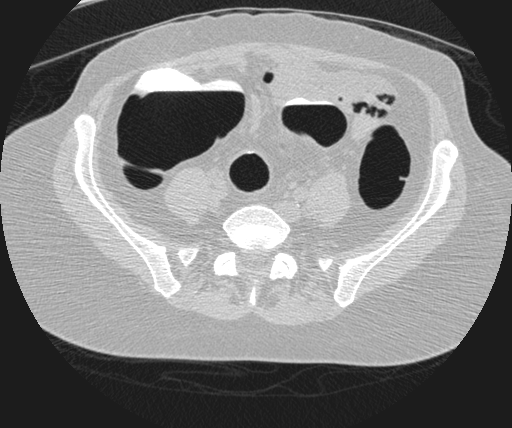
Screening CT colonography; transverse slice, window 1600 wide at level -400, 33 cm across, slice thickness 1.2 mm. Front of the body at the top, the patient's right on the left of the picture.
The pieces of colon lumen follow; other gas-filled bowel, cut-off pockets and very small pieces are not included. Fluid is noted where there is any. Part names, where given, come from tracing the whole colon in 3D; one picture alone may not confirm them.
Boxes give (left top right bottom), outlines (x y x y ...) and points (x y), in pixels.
Position: prone (face down), as the fluid layers on the front side.
Level: about 3 cm below the iliac crests. 4 separate pieces of colon lumen.
1. Ascending colon near the cecum, on the patient's right: outline (163 68 176 70 202 85 217 80 235 82 242 90 243 111 237 123 223 136 217 135 202 152 166 169 137 167 161 178 155 186 141 188 124 173 125 168 137 165 118 152 118 122 130 96 146 96 142 91 143 74); 5.2 cm wide; 15% of it is fluid, contrast-tagged, about 1120 HU, up to 18 mm deep, fluid at (142 68 242 95).
2. Sigmoid colon, near the midline: (230 154 268 190); 2.3 cm wide.
3. Sigmoid colon, on the patient's left: (283 99 345 145); 2.5 cm wide; 10% of it is fluid, tagged bright, near 630 HU, up to 6 mm deep, fluid at (285 99 332 107).
4. Junction of the sigmoid and descending colon, on the patient's left: (359 126 409 208); 2.9 cm wide.